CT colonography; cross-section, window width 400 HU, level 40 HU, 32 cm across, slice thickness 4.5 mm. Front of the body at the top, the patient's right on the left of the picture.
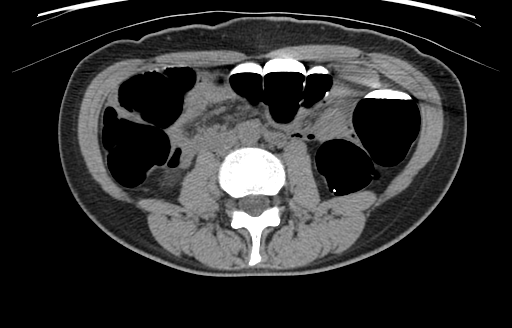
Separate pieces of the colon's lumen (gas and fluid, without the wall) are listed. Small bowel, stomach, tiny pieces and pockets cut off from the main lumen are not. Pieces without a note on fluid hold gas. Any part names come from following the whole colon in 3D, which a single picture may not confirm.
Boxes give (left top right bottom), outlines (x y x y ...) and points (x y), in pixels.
Position: prone (lying on the front), as the fluid layers on the front side.
Level: about 5 cm above the iliac crests. 8 separate pieces of colon lumen.
1. Ascending colon near the hepatic flexure, on the patient's right: outline (116 121 148 127 162 133 168 145 164 161 162 163 153 162 149 166 147 164 145 166 127 156 116 153 121 146 123 136 120 134 111 139 104 135 105 127); 2.3 cm wide.
2. Ascending colon near the hepatic flexure, on the patient's right: outline (111 156 114 157 115 161 119 163 119 166 122 169 133 177 137 178 139 181 131 185 127 185 119 181 115 177 109 166 109 158); 0.8 cm wide.
3. Transverse colon near the hepatic flexure, on the patient's right: outline (150 73 154 73 164 79 181 97 146 108 138 107 135 102 131 104 127 102 121 93 123 85 129 81 136 80 134 85 138 89 144 77); 1.8 cm wide.
4. Transverse colon near the hepatic flexure, on the patient's right: outline (171 106 177 107 179 112 173 119 167 123 164 124 160 121 152 120 145 116 145 113 148 111 161 108 169 108); 1.0 cm wide.
5. Hepatic flexure, on the patient's right: (170 69 193 86); 0.8 cm wide.
6. Transverse colon, near the midline: outline (277 59 295 60 306 70 321 68 329 78 323 94 309 101 304 96 308 83 308 77 304 75 298 104 284 118 278 118 268 102 239 92 232 83 232 71 235 68 245 64 263 67); 2.8 cm wide; 25% of it is fluid, contrast-tagged, about 820 HU, up to 12 mm deep, fluid at (232 59 326 77).
7. Descending colon, on the patient's left: (317 140 371 194); 2.6 cm wide.
8. Transverse colon, on the patient's left: (354 90 418 164); 3.9 cm wide; 10% of it is fluid, tagged (1710 HU), up to 7 mm deep, fluid at (365 90 410 100).